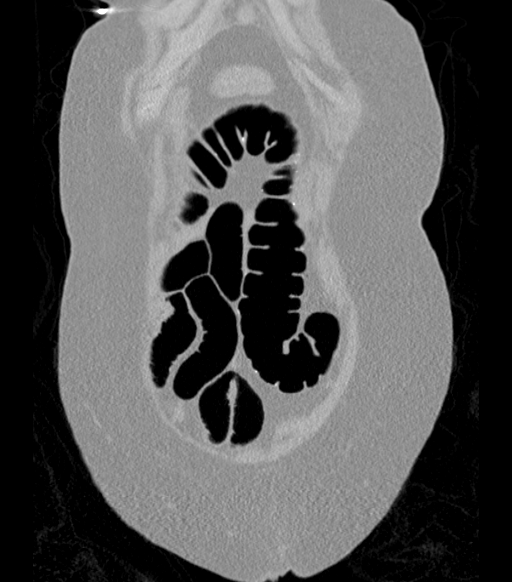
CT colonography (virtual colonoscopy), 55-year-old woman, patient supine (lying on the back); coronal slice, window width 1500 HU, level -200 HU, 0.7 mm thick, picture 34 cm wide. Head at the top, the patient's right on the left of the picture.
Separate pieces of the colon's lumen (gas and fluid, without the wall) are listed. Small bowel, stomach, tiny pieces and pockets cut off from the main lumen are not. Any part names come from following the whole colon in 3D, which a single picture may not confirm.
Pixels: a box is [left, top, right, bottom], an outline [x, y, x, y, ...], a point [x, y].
6 separate pieces of colon lumen.
1. Right colic (hepatic) flexure, near the midline: outline [194, 195, 201, 195, 203, 198, 206, 199, 207, 206, 202, 214, 197, 215, 194, 220, 189, 221, 185, 218, 184, 213, 191, 208, 192, 205, 189, 200]; 1.0 cm wide; gas-filled, no fluid.
2. Right colic (hepatic) flexure, near the midline: outline [195, 143, 199, 143, 207, 150, 225, 171, 225, 177, 222, 186, 217, 187, 213, 185, 210, 179, 204, 174, 191, 157, 189, 153, 190, 149]; 1.2 cm wide; gas-filled, no fluid.
3. Right colic (hepatic) flexure, near the midline: [204, 129, 230, 165]; 0.6 cm wide; gas only.
4. Transverse colon running into the right colic (hepatic) flexure, near the midline: outline [245, 107, 263, 107, 270, 113, 283, 116, 284, 126, 293, 132, 292, 151, 285, 159, 269, 161, 266, 158, 267, 150, 278, 142, 275, 138, 268, 143, 270, 130, 265, 132, 262, 151, 257, 154, 250, 153, 247, 148, 248, 131, 245, 128, 242, 135, 237, 125, 234, 126, 234, 131, 242, 152, 239, 158, 233, 157, 215, 122]; 1.7 cm wide; gas-filled, no fluid.
5. Transverse colon, on the patient's left: outline [267, 199, 284, 200, 293, 212, 303, 238, 293, 249, 305, 258, 302, 271, 290, 273, 301, 278, 302, 289, 287, 296, 299, 299, 297, 308, 286, 310, 298, 319, 281, 342, 281, 353, 287, 355, 302, 333, 312, 354, 321, 355, 305, 330, 312, 314, 330, 314, 338, 326, 326, 368, 312, 385, 303, 380, 294, 392, 282, 391, 279, 380, 263, 379, 244, 347, 239, 303, 249, 296, 245, 278, 264, 273, 248, 266, 248, 253, 270, 248, 252, 244, 249, 232, 255, 224, 279, 223, 257, 220, 257, 207]; 3.2 cm wide; filled with gas.
6. Transverse colon, on the patient's left: [264, 179, 290, 194]; 1.0 cm wide; gas only.